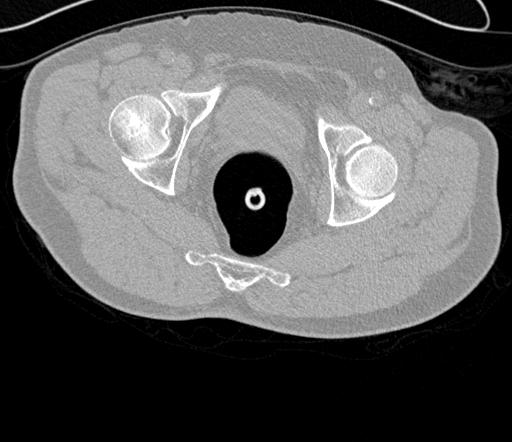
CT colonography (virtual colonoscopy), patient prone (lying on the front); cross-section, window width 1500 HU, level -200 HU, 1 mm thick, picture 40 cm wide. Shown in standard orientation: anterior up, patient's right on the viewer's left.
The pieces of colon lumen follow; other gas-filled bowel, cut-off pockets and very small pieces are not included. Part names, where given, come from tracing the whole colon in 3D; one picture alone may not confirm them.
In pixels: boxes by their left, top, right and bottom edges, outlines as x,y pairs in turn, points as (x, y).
Level: about 12 cm below the top of the iliac crests. Colon lumen: one piece.
1. Rectum, near the midline: (l=214, t=153, r=291, b=256) (without the non-lumen island at outline (251,186,260,186,263,189,262,190,266,196,266,202,264,206,255,212,247,208,243,200,246,190)); 3.4 cm wide; gas-filled; some tagged residue lies along the wall.